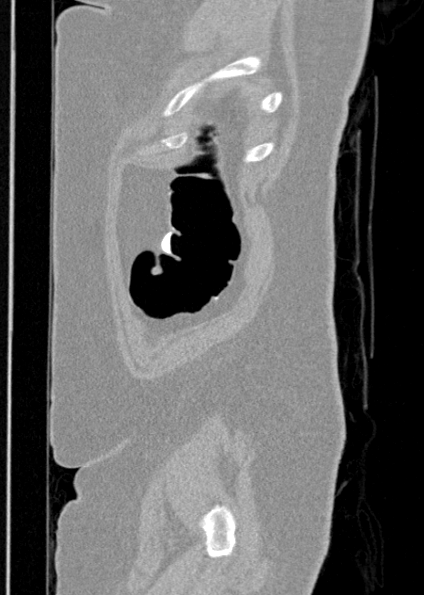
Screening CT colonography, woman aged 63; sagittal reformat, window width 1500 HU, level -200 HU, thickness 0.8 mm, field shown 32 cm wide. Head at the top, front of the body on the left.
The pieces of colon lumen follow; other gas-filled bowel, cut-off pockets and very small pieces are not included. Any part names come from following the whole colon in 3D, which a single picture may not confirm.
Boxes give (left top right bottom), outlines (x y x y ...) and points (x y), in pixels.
The fluid lies against the front wall of the bowel, so the patient is prone.
The plane lies 14 cm left of the midline. 2 separate pieces of colon lumen.
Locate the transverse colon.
Outline (189 176 221 182 232 212 230 219 239 236 239 252 235 259 227 260 232 268 226 285 199 309 181 310 162 318 150 316 134 302 130 292 133 263 143 252 152 253 154 265 149 272 154 276 164 271 160 255 176 261 182 259 163 250 162 242 168 232 175 235 181 231 172 224 171 197 175 191 171 183 178 177), 4.3 cm wide, a little fluid, contrast-tagged, about 1020 HU, up to 8 mm deep, fluid at (162 232 172 253); outline (208 155 213 160 211 167 214 170 213 171 216 172 216 175 214 176 210 172 204 171 186 173 177 172 178 168 191 165 193 166 203 156), 1.0 cm wide, filled with gas.